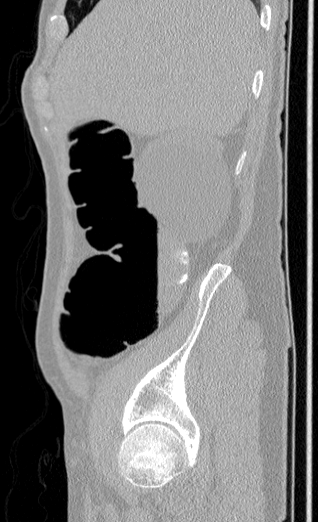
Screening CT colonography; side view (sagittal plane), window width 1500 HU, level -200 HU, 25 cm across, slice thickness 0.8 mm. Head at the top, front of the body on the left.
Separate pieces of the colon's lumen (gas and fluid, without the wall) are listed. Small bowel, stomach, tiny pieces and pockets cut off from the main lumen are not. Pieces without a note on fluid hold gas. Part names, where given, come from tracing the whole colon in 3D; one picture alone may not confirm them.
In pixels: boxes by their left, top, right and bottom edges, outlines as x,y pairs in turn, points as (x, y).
Position: supine (lying on the back), as the fluid layers on the back side.
The plane lies 10 cm right of the midline. The open lumen of the colon shows in one place.
1. Ascending colon: outline (94,121,111,124,98,134,118,129,127,136,129,153,121,158,132,159,130,180,136,196,146,199,137,200,136,207,155,219,157,230,184,235,190,255,176,308,156,309,151,333,134,343,123,340,125,347,108,356,71,349,60,330,61,315,71,314,64,299,78,268,99,255,122,261,113,252,122,243,106,250,89,243,86,232,93,227,83,227,77,215,87,204,76,204,69,188,69,176,82,170,70,166,70,148,78,141,70,134); 6.4 cm wide; about 10% fluid, not tagged, about 80 HU, up to 27 mm deep, fluid at (l=156, t=230, r=190, b=310).